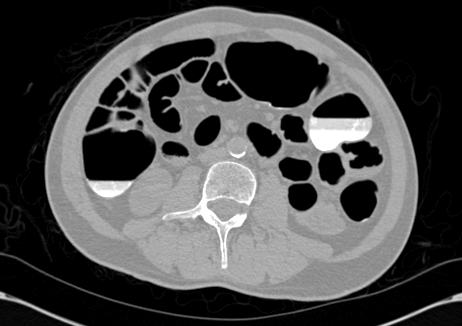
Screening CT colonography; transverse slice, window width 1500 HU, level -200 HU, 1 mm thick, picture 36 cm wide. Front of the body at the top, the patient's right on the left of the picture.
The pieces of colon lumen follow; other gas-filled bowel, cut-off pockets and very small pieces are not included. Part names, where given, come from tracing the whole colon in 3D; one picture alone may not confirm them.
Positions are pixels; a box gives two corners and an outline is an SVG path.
Patient supine: fluid settles along the posterior wall.
Level: about 4 cm above the iliac crests. The open lumen of the colon shows in 6 places.
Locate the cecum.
On the patient's right, x1=118 y1=112 x2=133 y2=118, 0.5 cm wide, gas only.
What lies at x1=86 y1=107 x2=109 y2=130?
Ascending colon, 1.2 cm wide, no fluid.
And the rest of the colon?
Ascending colon, on the patient's right, x1=83 y1=129 x2=154 y2=198, 4.4 cm wide, about 15% fluid, tagged bright, near 430 HU, up to 17 mm deep, fluid at x1=87 y1=177 x2=133 y2=198.
Transverse colon, on the patient's left, x1=226 y1=42 x2=327 y2=109, 4.7 cm wide, filled with gas.
Transverse colon, on the patient's left, x1=310 y1=94 x2=370 y2=151, 3.6 cm wide, fluid fills about 65%, tagged bright, near 690 HU, up to 29 mm deep, fluid at x1=310 y1=115 x2=370 y2=151.
Descending colon, on the patient's left, x1=341 y1=181 x2=376 y2=220, 2.6 cm wide, gas-filled, no fluid.